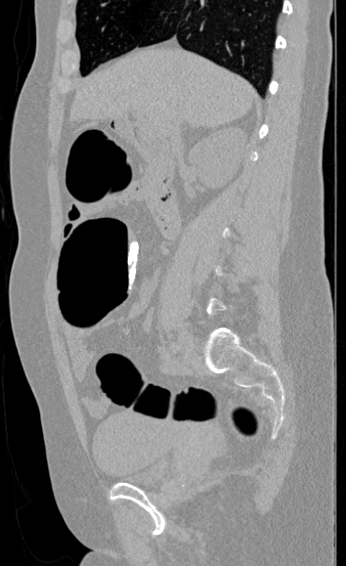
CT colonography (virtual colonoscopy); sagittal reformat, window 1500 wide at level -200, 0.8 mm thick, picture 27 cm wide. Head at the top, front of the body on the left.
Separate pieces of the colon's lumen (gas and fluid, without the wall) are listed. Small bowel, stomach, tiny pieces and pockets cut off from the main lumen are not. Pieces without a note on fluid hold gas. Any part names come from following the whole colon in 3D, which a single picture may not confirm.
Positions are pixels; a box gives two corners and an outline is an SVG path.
Patient supine: fluid settles along the posterior wall.
The plane lies 4 cm right of the midline. The open lumen of the colon shows in 6 places.
1. Cecum: x1=57 y1=218 x2=138 y2=327; 5.9 cm wide; 5% of it is fluid, tagged bright, near 1260 HU, up to 9 mm deep, fluid at x1=127 y1=230 x2=138 y2=288.
2. Transverse colon: x1=66 y1=130 x2=131 y2=202; 4.3 cm wide.
3. Sigmoid colon: x1=96 y1=354 x2=142 y2=406; 3.0 cm wide.
4. Sigmoid colon: x1=134 y1=384 x2=169 y2=418; 2.2 cm wide.
5. Sigmoid colon: x1=174 y1=388 x2=214 y2=420; 2.5 cm wide.
6. Upper rectum or lowest sigmoid colon: x1=233 y1=408 x2=256 y2=433; 1.4 cm wide.